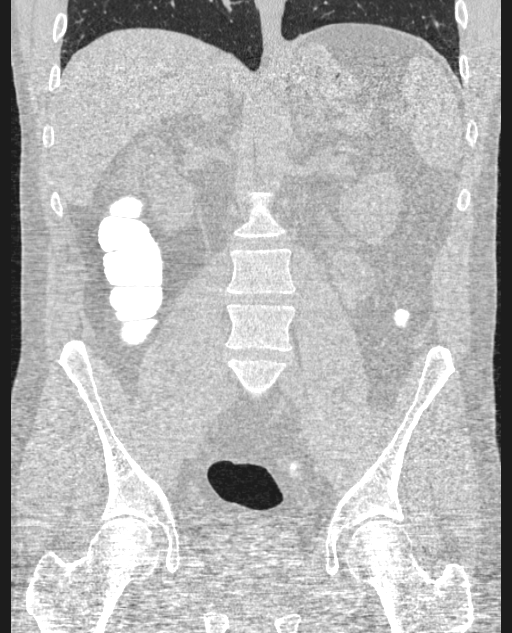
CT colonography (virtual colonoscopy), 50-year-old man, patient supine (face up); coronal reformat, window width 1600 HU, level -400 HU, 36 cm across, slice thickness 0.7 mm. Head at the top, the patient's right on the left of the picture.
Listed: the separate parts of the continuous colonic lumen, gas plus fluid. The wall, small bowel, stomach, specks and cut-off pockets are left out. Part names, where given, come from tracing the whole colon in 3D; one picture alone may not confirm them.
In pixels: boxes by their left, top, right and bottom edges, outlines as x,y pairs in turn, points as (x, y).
The open lumen of the colon shows in 2 places.
| Part | Side | Place | Width | Content |
| --- | --- | --- | --- | --- |
| ascending colon near the cecum | on the patient's right | (l=99, t=197, r=161, b=344) | 3.9 cm | filled with fluid, contrast-tagged, about 1750 HU |
| sigmoid colon near the rectum | near the midline | (l=208, t=461, r=281, b=509) | 2.8 cm | gas-filled, no fluid |